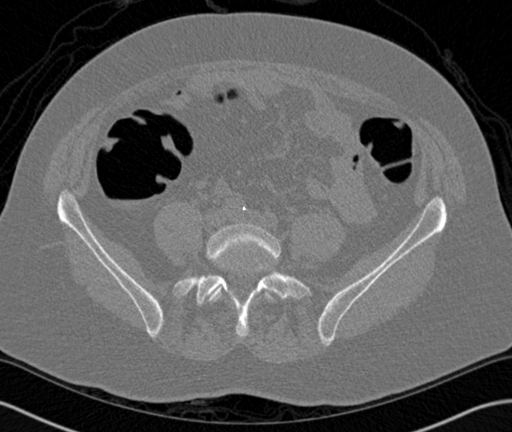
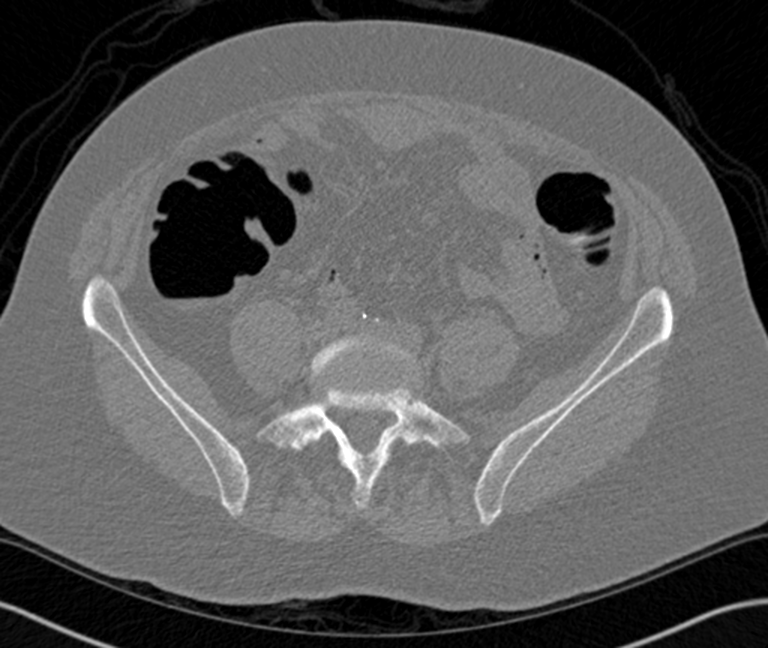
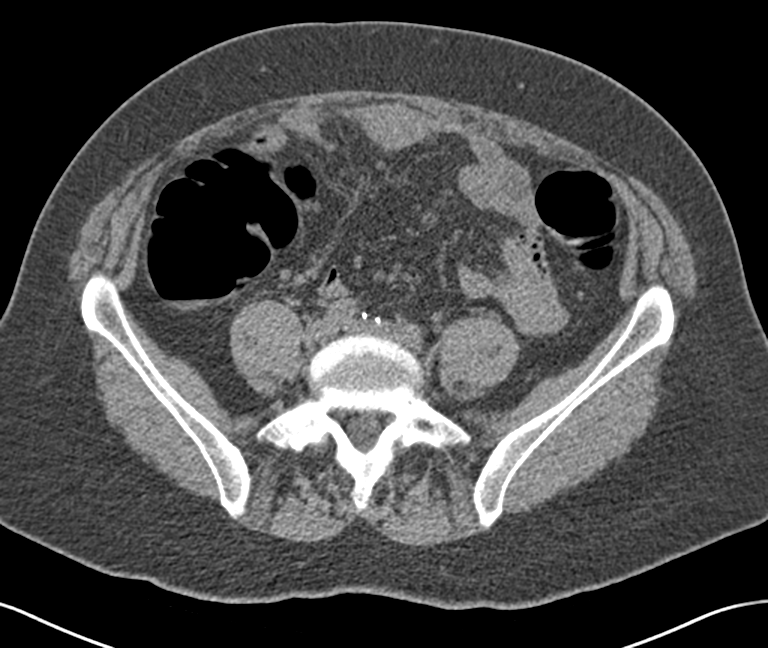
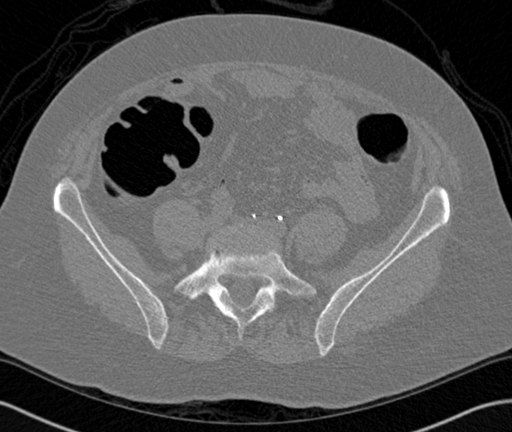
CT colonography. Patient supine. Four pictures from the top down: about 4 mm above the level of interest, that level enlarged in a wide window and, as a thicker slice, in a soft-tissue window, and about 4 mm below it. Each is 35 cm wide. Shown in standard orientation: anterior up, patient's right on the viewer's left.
Height: about 3 cm below the iliac crests.
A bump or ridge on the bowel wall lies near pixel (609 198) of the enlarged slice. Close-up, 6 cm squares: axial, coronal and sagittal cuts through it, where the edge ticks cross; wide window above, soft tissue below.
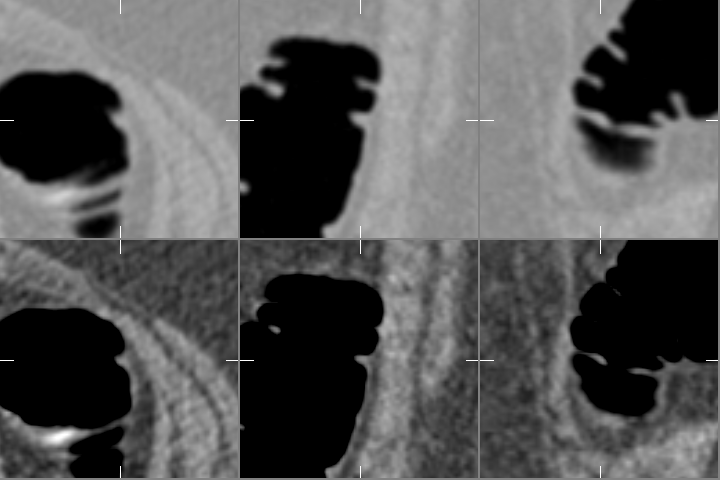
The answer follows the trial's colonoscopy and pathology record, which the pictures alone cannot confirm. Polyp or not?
Probably not a polyp: none was recorded in this colon on CT or at same-day colonoscopy.